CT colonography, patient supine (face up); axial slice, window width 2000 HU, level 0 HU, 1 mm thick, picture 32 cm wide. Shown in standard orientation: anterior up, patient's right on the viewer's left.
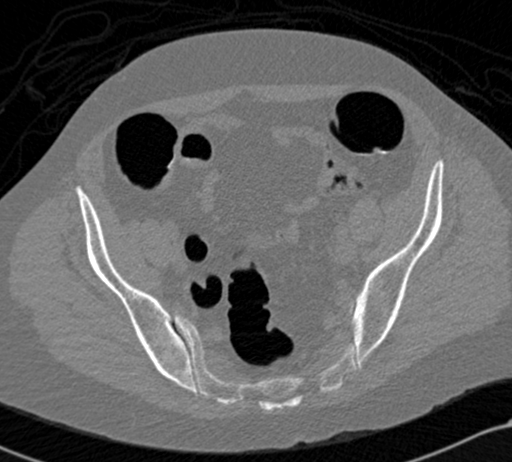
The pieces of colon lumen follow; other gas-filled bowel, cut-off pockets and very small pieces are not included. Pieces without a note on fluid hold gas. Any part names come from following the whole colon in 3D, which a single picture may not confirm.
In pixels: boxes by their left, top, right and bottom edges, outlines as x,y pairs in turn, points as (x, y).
The slice lies about 8 cm below the top of the iliac crests. The open lumen of the colon shows in 3 places.
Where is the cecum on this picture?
On the patient's right, (l=116, t=113, r=176, b=187), 3.5 cm wide.
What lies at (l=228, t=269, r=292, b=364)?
Sigmoid colon near the rectum, 2.3 cm wide.
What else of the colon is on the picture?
Sigmoid colon near the descending colon, on the patient's left, (l=331, t=92, r=402, b=151), 3.4 cm wide.
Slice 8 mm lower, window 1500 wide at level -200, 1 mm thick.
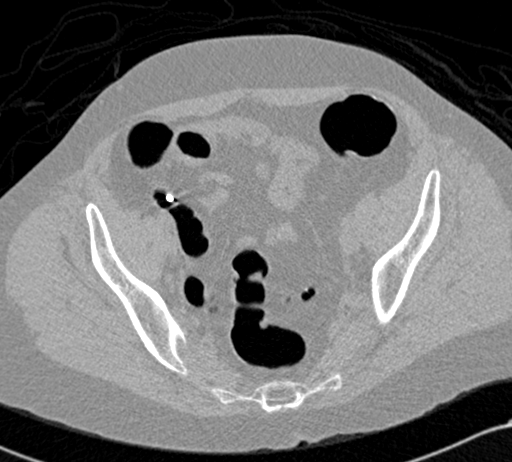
The open lumen of the colon shows in 4 places.
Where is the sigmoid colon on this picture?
Sigmoid colon near the rectum, near the midline, (l=231, t=308, r=304, b=366), 2.4 cm wide; near the midline, (l=233, t=251, r=266, b=303), 1.4 cm wide; sigmoid colon near the descending colon, on the patient's left, (l=321, t=95, r=395, b=155), 3.4 cm wide.
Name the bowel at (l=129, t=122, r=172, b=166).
Cecum, 2.3 cm wide.
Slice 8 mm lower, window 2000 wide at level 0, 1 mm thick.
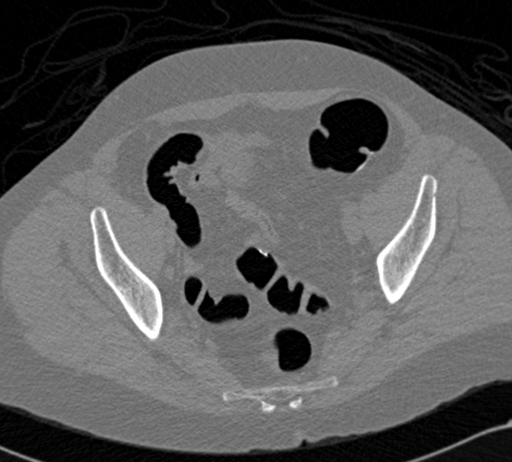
Colon lumen: 5 pieces.
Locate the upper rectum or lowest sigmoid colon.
(l=276, t=330, r=310, b=369), 2.0 cm wide.
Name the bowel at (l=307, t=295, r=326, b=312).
Sigmoid colon, 0.8 cm wide.
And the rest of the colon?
Sigmoid colon, near the midline, outline (250,248,255,249,264,258,267,258,269,255,276,266,272,275,262,287,258,287,253,281,247,280,237,265,238,259), 1.7 cm wide.
Sigmoid colon, near the midline, outline (281,277,285,278,287,284,286,286,289,292,292,292,298,283,302,286,297,309,289,313,285,310,278,309,268,299,268,291), 1.4 cm wide.
Sigmoid colon, on the patient's left, (l=310, t=99, r=387, b=171), 2.9 cm wide.